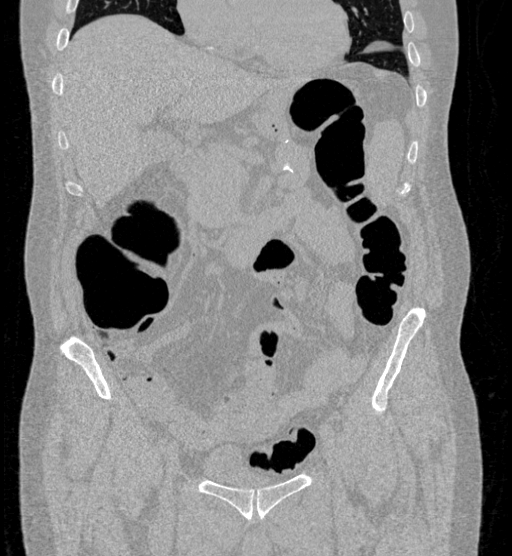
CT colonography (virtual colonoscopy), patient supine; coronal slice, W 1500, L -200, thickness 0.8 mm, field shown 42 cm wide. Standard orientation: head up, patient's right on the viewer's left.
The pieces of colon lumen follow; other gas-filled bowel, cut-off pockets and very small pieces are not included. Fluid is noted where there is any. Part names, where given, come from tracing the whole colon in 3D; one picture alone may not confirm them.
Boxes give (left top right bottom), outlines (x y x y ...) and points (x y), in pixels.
Colon lumen: 6 pieces.
Cecum, on the patient's right, at outline (93 235 102 237 133 262 137 270 165 283 167 299 161 309 144 314 130 327 101 327 94 323 85 307 76 264 79 247): 5.3 cm wide. Ascending colon, on the patient's right, at outline (137 202 141 205 142 202 152 205 154 209 172 218 178 242 177 246 166 254 163 264 123 248 112 238 112 229 117 219 131 217 132 214 128 211): 4.0 cm wide. Sigmoid colon, on the patient's left, at outline (301 429 305 429 313 436 314 445 301 460 293 464 292 468 282 468 279 472 270 466 266 468 250 463 250 458 254 453 264 454 270 460 274 446 285 441 295 443 298 439 298 431): 2.0 cm wide. Descending colon running into the left colic (splenic) flexure, on the patient's left, at outline (319 79 335 81 346 88 354 99 353 105 362 112 363 174 344 184 346 187 361 184 362 190 353 197 347 194 345 201 337 195 337 187 328 185 320 175 315 154 322 132 344 111 331 114 310 130 298 126 290 112 296 93): 3.9 cm wide. Descending colon, on the patient's left, at (347 198 375 221): 1.6 cm wide. Descending colon near the sigmoid colon, on the patient's left, at (356 217 405 324): 2.8 cm wide.